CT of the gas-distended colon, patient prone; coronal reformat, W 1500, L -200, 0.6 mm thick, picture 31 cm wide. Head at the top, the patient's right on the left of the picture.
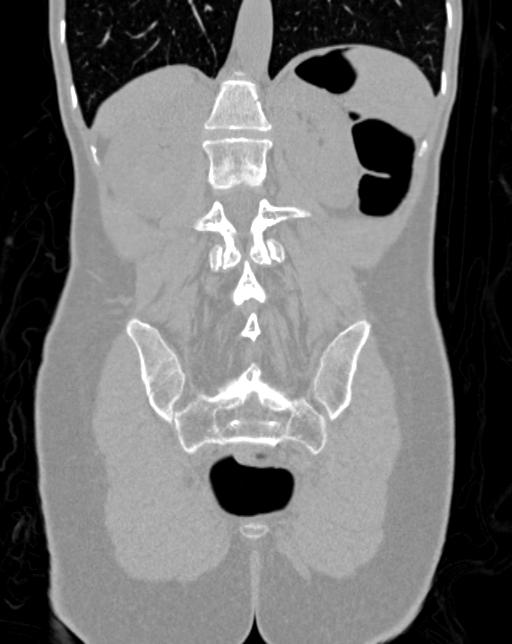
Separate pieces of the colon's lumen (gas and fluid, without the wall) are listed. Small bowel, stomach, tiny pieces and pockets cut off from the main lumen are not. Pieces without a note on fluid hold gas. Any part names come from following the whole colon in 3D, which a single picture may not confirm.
Positions are pixels; a box gives two corners and an outline is an SVG path.
2 separate pieces of colon lumen.
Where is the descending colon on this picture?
On the patient's left, x1=352 y1=119 x2=413 y2=215, 2.8 cm wide.
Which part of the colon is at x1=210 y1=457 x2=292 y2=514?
Sigmoid colon near the rectum, 2.9 cm wide.